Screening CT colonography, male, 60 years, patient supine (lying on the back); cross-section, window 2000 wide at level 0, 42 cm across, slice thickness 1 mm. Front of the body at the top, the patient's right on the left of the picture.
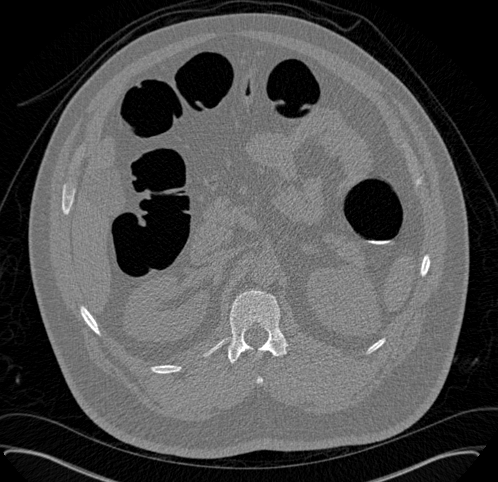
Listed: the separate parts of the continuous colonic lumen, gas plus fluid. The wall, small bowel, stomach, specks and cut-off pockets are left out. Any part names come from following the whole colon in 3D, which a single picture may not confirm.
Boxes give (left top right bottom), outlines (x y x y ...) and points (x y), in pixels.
The slice lies about 12 cm above the top of the iliac crests. The open lumen of the colon shows in 6 places.
1. Hepatic flexure running into the ascending colon, on the patient's right: (112 194 190 276); 3.7 cm wide; gas only.
2. Transverse colon, on the patient's right: (121 80 181 136); 3.9 cm wide; gas-filled, no fluid.
3. Hepatic flexure, on the patient's right: (131 149 185 191); 3.4 cm wide; gas-filled, no fluid.
4. Transverse colon, on the patient's right: (175 52 232 110); 4.0 cm wide; no fluid.
5. Transverse colon, on the patient's left: (267 59 319 117); 3.4 cm wide; filled with gas.
6. Descending colon near the splenic flexure, on the patient's left: (344 179 402 244); 4.4 cm wide; a little fluid, tagged bright, near 810 HU, up to 6 mm deep, fluid at (368 238 389 244).
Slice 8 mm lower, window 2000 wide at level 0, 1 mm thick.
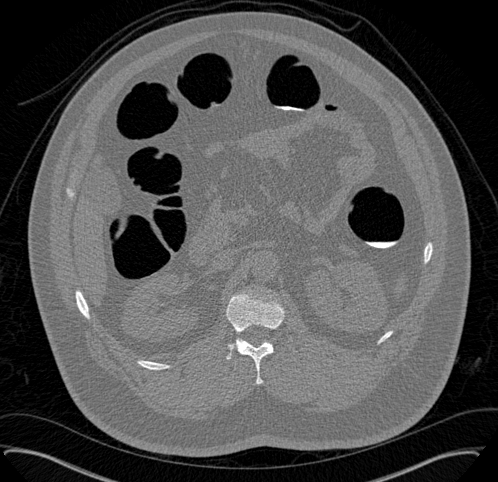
8 separate pieces of colon lumen.
1. Ascending colon near the hepatic flexure, on the patient's right: outline (132 215 142 217 148 222 150 229 169 254 168 260 162 266 138 278 126 277 117 269 113 255 114 240 111 238 110 231 112 223 117 220 117 229 113 234 113 239 117 240 128 226 128 218); 4.0 cm wide; filled with gas.
2. Transverse colon, on the patient's right: (117 82 177 138); 4.0 cm wide; gas-filled, no fluid.
3. Hepatic flexure, on the patient's right: (128 147 180 194); 2.8 cm wide; filled with gas.
4. Hepatic flexure running into the ascending colon, on the patient's right: (154 209 185 251); 2.0 cm wide; no fluid.
5. Hepatic flexure, on the patient's right: (158 196 181 206); 0.9 cm wide; filled with gas.
6. Transverse colon, on the patient's right: (178 54 230 108); 3.6 cm wide; gas-filled, no fluid.
7. Transverse colon, on the patient's left: (267 56 319 110); 3.6 cm wide; no fluid.
8. Descending colon, on the patient's left: (348 187 403 247); 4.3 cm wide; about 5% fluid, contrast-tagged, about 1270 HU, up to 7 mm deep, fluid at (366 240 395 247).
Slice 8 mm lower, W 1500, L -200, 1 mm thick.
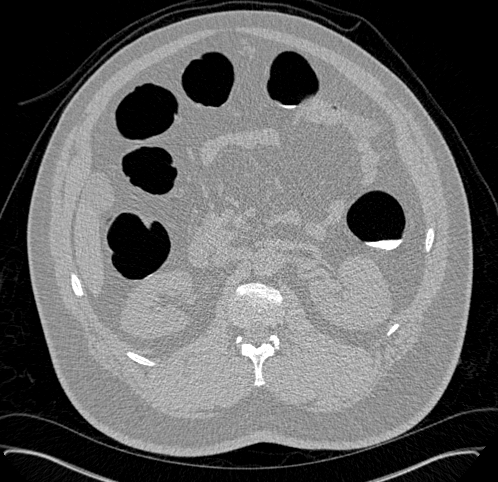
6 separate pieces of colon lumen.
1. Ascending colon, on the patient's right: (107 213 169 278); 4.0 cm wide; gas only.
2. Transverse colon, on the patient's right: (116 84 177 138); 4.0 cm wide; gas-filled, no fluid.
3. Transverse colon near the hepatic flexure, on the patient's right: (123 147 176 193); 3.5 cm wide; gas-filled, no fluid.
4. Transverse colon, on the patient's right: (182 53 233 106); 3.8 cm wide; gas-filled, no fluid.
5. Transverse colon, on the patient's left: (267 52 317 108); 3.6 cm wide; filled with gas.
6. Descending colon, on the patient's left: (347 191 404 249); 4.3 cm wide; fluid fills about 10%, tagged (1410 HU), up to 10 mm deep, fluid at (366 238 400 249).